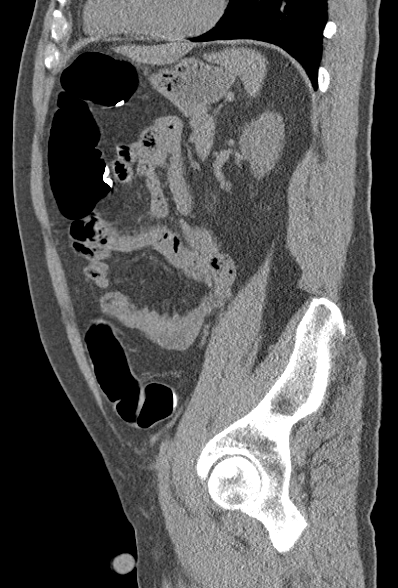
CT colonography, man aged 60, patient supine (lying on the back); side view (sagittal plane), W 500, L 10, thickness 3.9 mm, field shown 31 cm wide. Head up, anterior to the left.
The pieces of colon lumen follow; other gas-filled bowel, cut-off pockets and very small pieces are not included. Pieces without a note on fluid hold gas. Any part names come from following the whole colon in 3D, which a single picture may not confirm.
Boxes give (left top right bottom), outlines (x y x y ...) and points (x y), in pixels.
The plane lies 6 cm left of the midline. The open lumen of the colon shows in 5 places.
1. Transverse colon: (49 93 111 217); 4.3 cm wide; a little fluid, contrast-tagged, about 2020 HU, up to 8 mm deep, fluid at (102 168 111 185).
2. Left colic (splenic) flexure: (62 53 135 105); 3.5 cm wide; a trace of fluid.
3. Sigmoid colon: outline (98 326 106 327 115 339 134 382 128 391 114 400 99 382 87 341 89 331); 2.4 cm wide.
4. Sigmoid colon: outline (134 389 137 390 135 407 131 418 127 420 120 414 118 410 118 405); 1.2 cm wide.
5. Sigmoid colon: outline (151 384 161 385 171 393 174 393 176 404 169 413 156 419 150 424 143 426 139 424 139 418 147 400 147 387); 2.2 cm wide; about 5% fluid, tagged (280 HU), up to 4 mm deep, fluid at (172 393 176 408).